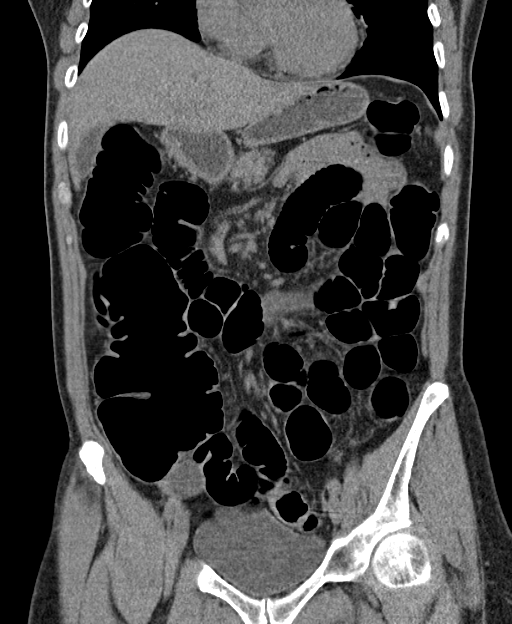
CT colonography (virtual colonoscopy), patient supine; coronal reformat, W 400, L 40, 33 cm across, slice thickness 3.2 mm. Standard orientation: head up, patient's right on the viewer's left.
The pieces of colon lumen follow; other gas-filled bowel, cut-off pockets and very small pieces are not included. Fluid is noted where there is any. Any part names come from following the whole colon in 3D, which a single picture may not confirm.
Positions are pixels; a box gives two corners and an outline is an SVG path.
Colon lumen: 8 pieces.
Colon, on the patient's right, at outline M119 127L134 132L157 158V168L148 169L150 182L140 180L143 191L137 188L134 192L139 198L132 199L134 204H144L149 209L150 222L146 228L135 230L137 241L99 256L86 248L84 233L100 229L85 224L81 212L90 181L96 177L95 168L104 167L98 162L99 154L112 151L104 146V138Z: 3.1 cm wide. Colon, on the patient's right, at outline M137 247L158 255L185 296L179 315L184 329L173 338L193 336L194 345L180 356L187 360L203 352L216 375L203 394L220 397L219 429L205 430L193 446L176 449L164 474L153 480L129 469L99 415L105 401H148L153 392L130 389L105 396L95 379L105 357L121 358L112 346L130 338L113 334L127 318L112 317L113 304L97 285L109 260Z: 4.2 cm wide. Colon, near the midline, at x1=271 y1=386 x2=298 y2=409: 1.2 cm wide. Colon, on the patient's left, at x1=287 y1=407 x2=330 y2=459: 2.5 cm wide. Colon, on the patient's left, at x1=368 y1=102 x2=417 y2=129: 1.6 cm wide. Colon, on the patient's left, at x1=374 y1=380 x2=405 y2=416: 1.8 cm wide. Colon, on the patient's left, at x1=380 y1=137 x2=408 y2=153: 1.1 cm wide. Colon, on the patient's left, at x1=391 y1=187 x2=437 y2=257: 2.5 cm wide.